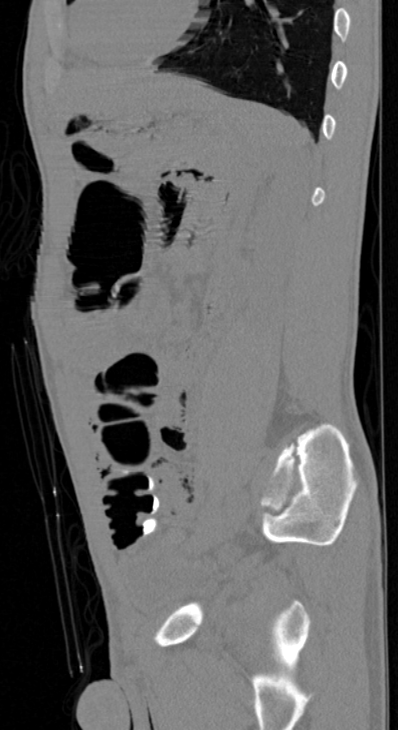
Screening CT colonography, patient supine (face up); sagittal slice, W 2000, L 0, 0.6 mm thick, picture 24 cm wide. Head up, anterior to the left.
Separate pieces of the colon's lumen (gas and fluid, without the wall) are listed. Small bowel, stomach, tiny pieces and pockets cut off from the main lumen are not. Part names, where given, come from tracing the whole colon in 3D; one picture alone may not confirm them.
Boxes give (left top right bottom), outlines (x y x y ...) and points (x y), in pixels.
The plane lies 5 cm left of the midline. 7 separate pieces of colon lumen.
Transverse colon at (67 181 143 311): 4.2 cm wide, gas only. Sigmoid colon at outline (105 404 119 405 120 407 128 409 130 412 136 415 120 417 119 419 106 421 102 420 99 415 99 411 102 405): 1.1 cm wide, no fluid. Sigmoid colon at (102 421 148 463): 2.4 cm wide, gas-filled, no fluid. Sigmoid colon at outline (139 473 151 477 153 487 152 489 136 488 133 493 136 497 151 495 152 503 150 511 136 512 134 523 137 527 142 527 144 524 154 524 154 527 136 537 132 543 118 548 112 537 116 529 110 527 112 518 106 514 111 504 104 503 103 499 106 495 114 497 119 493 117 489 109 488 111 481): 1.7 cm wide, about 5% fluid, contrast-tagged, about 1490 HU, up to 8 mm deep, fluid at (147 477 153 489) and (142 524 154 533). Sigmoid colon at (105 353 157 393): 1.9 cm wide, gas only. Transverse colon at (118 283 136 303): 0.7 cm wide, gas-filled, no fluid. Sigmoid colon at (134 394 154 404): 0.6 cm wide, gas-filled, no fluid.